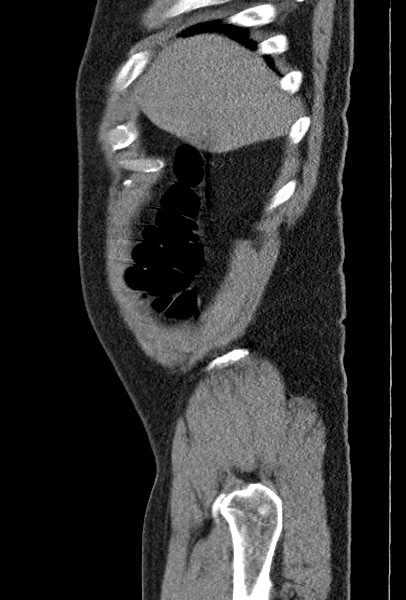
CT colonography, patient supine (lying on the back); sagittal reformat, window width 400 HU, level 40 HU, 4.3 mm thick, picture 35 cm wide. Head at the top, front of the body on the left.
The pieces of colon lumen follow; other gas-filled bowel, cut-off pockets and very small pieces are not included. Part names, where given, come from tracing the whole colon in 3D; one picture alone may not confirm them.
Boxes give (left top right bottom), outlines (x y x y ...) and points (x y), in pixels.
The plane lies 15 cm right of the midline. 5 separate pieces of colon lumen.
1. Ascending colon near the cecum: outline (162 211 189 222 187 230 195 238 186 238 186 244 197 245 200 256 192 274 175 265 166 266 187 279 183 288 174 292 152 293 136 286 130 276 137 267 145 272 151 267 138 264 135 259 138 247 145 242 161 250 165 248 162 241 145 237 150 227 172 233 170 228 159 225); 2.4 cm wide; filled with gas.
2. Cecum: (155 299 168 307); 0.7 cm wide; filled with gas.
3. Ascending colon: (163 185 195 213); 2.1 cm wide; gas-filled, no fluid.
4. Cecum: (169 293 194 314); 1.5 cm wide; gas-filled, no fluid.
5. Ascending colon: (177 152 199 183); 1.7 cm wide; gas only.